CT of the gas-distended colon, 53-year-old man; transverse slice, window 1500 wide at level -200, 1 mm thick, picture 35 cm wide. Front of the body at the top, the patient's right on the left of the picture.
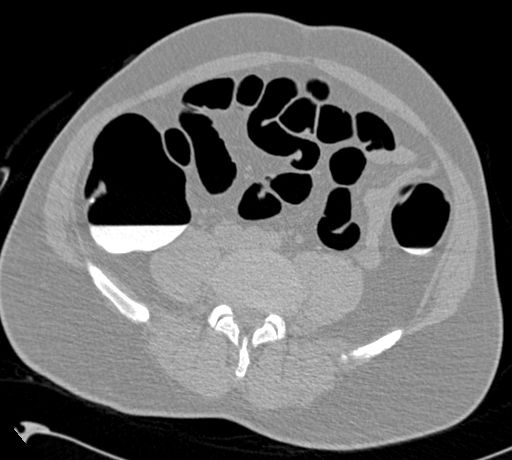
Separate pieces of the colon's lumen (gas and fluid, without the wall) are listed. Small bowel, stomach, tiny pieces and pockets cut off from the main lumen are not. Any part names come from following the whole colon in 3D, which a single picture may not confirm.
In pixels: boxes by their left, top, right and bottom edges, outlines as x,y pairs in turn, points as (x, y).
The fluid lies against the back wall of the bowel, so the patient is supine (lying on the back).
The slice lies at the iliac crests. Colon lumen: 3 pieces.
1. Cecum, on the patient's right: (l=85, t=114, r=190, b=253); 5.5 cm wide; about 20% fluid, tagged (630 HU), up to 21 mm deep, fluid at (l=91, t=223, r=187, b=253).
2. Transverse colon, on the patient's left: (l=307, t=81, r=328, b=99); 1.1 cm wide; filled with gas.
3. Junction of the sigmoid and descending colon, on the patient's left: (l=392, t=184, r=449, b=254); 3.4 cm wide; about 5% fluid, contrast-tagged, about 490 HU, up to 6 mm deep, fluid at (l=402, t=246, r=430, b=254).